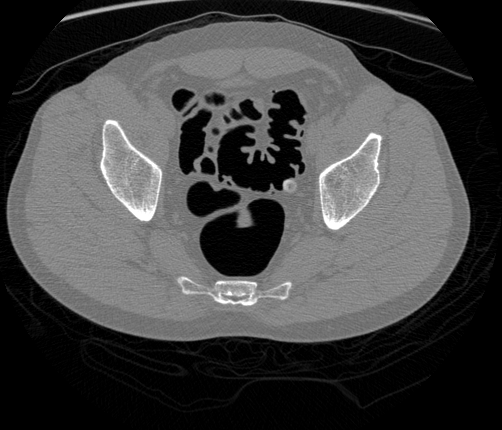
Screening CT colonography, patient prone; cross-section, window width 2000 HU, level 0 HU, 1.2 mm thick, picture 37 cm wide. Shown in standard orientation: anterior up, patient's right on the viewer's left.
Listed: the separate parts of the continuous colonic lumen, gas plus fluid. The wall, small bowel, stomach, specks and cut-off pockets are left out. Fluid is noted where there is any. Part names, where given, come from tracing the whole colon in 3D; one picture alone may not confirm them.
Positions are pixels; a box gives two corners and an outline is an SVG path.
The slice lies about 11 cm below the iliac crests. 3 separate pieces of colon lumen.
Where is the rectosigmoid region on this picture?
Near the midline, outline M199 182L207 183L214 192L223 189L232 191L236 193L239 198L233 204L216 208L203 215H197L189 208L187 198L190 188Z, 2.1 cm wide; rectum near the sigmoid colon, near the midline, x1=200 y1=199 x2=284 y2=275, 3.5 cm wide.
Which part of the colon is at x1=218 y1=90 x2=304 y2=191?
Sigmoid colon, 2.0 cm wide, gas, with bright residue at its wall.